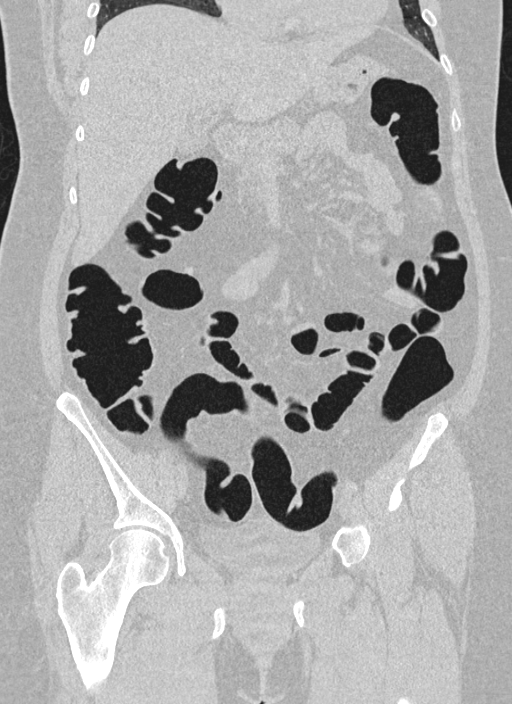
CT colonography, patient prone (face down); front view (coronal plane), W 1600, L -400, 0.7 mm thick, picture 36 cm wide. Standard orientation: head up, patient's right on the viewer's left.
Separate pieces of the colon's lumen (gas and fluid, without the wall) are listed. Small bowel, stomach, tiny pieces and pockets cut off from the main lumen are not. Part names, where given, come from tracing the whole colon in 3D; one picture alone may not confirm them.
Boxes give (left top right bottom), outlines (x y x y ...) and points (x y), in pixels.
Colon lumen: 12 pieces.
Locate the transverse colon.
On the patient's right, outline (134 223 141 224 148 233 152 234 155 240 167 240 169 242 169 248 164 251 151 248 149 250 153 254 152 256 145 256 139 253 138 250 141 246 136 242 131 242 126 234 127 227), 1.3 cm wide, gas-filled, no fluid; on the patient's right, (143 270 201 308), 2.5 cm wide, no fluid; transverse colon running into the hepatic flexure, on the patient's right, (147 158 216 236), 2.7 cm wide, filled with gas; splenic flexure running into the transverse colon, on the patient's left, outline (381 78 421 86 436 103 438 145 427 152 436 155 440 166 433 182 418 181 399 153 396 143 399 135 392 135 389 129 401 115 395 110 385 124 378 123 372 116 372 88), 2.8 cm wide, filled with gas; on the patient's left, (397 262 414 288), 1.1 cm wide, filled with gas; on the patient's left, outline (460 255 465 258 466 262 462 278 463 292 451 308 439 311 428 305 415 292 417 282 419 280 423 295 427 287 424 266 431 268 436 276 440 271 440 266 433 257 458 259), 2.4 cm wide, filled with gas; on the patient's left, outline (442 232 449 232 453 235 457 241 457 248 447 251 436 251 433 255 432 254 434 250 435 238 439 233), 1.4 cm wide, gas only.
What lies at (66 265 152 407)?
Cecum, 3.9 cm wide, almost all gas.
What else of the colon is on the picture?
Sigmoid colon, on the patient's right, outline (195 374 205 374 219 383 235 383 240 387 244 407 242 410 233 407 229 411 214 413 201 408 196 415 186 420 182 435 169 435 161 422 165 407 174 389), 2.5 cm wide, gas only.
Sigmoid colon, near the midline, outline (212 459 215 462 225 464 228 471 228 474 218 483 219 488 223 489 228 486 239 474 243 475 249 484 250 504 240 519 232 520 222 506 215 512 206 502 207 467 210 468 207 465), 2.1 cm wide, gas-filled, no fluid.
Sigmoid colon, near the midline, outline (262 440 274 442 289 465 289 481 295 491 286 508 286 516 303 504 302 490 308 482 322 474 332 474 335 480 330 486 330 509 323 521 298 530 287 527 267 511 253 478 255 461 252 454 256 444), 2.6 cm wide, no fluid.
Sigmoid colon near the descending colon, on the patient's left, outline (421 337 431 337 439 343 452 377 400 418 388 418 384 414 383 398 403 357 412 343), 3.4 cm wide, no fluid.